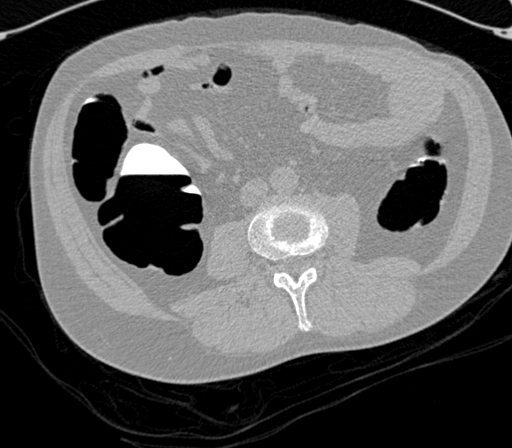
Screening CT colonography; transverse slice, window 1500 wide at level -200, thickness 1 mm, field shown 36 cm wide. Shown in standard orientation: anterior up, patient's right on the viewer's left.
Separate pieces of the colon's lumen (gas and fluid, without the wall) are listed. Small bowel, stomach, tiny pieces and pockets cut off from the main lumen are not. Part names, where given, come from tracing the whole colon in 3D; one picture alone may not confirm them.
Boxes give (left top right bottom), outlines (x y x y ...) and points (x y), in pixels.
Patient prone (lying on the front): fluid settles along the anterior wall.
Height: about 2 cm above the iliac crests. 4 separate pieces of colon lumen.
1. Loop of colon, on the patient's right: (72 95 126 200); 3.5 cm wide; gas-filled; some tagged residue lies along the wall.
2. Loop of colon, on the patient's right: (98 143 202 274); 4.5 cm wide; about 20% fluid, tagged bright, near 1010 HU, up to 24 mm deep, fluid at (122 143 187 176) and (185 185 199 194).
3. Loop of colon, on the patient's left: outline (428 160 443 165 446 176 435 216 423 224 423 219 419 218 402 230 391 230 381 225 378 220 379 208 395 182 403 181 408 169 422 167); 3.1 cm wide; gas, with bright residue at its wall.
4. Loop of colon, on the patient's left: (426 141 439 154); 0.6 cm wide; gas only.